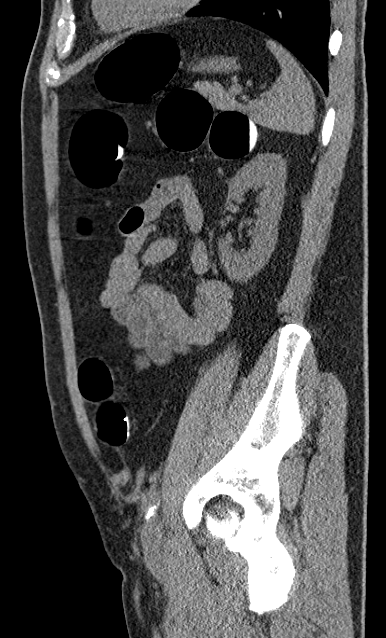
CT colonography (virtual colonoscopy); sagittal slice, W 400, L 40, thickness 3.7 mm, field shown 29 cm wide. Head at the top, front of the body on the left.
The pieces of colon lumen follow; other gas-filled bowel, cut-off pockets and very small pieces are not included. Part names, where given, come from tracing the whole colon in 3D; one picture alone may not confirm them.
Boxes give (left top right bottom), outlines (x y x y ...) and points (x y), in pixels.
Patient supine: fluid settles along the back wall.
The plane lies 7 cm left of the midline. 6 separate pieces of colon lumen.
| Part | Place | Width | Content |
| --- | --- | --- | --- |
| colonic loop | (71 112 125 183) | 3.4 cm | gas, with bright residue at its wall |
| colonic loop | (79 360 110 398) | 2.3 cm | gas-filled, no fluid |
| colonic loop | (96 34 177 101) | 4.2 cm | gas-filled, no fluid |
| colonic loop | (100 405 125 443) | 1.8 cm | gas only |
| colonic loop | (157 91 211 150) | 3.9 cm | filled with gas |
| colonic loop | (211 112 256 156) | 3.1 cm | fluid fills about 10%, tagged bright, near 340 HU, up to 7 mm deep, fluid at (248 123 256 149) |